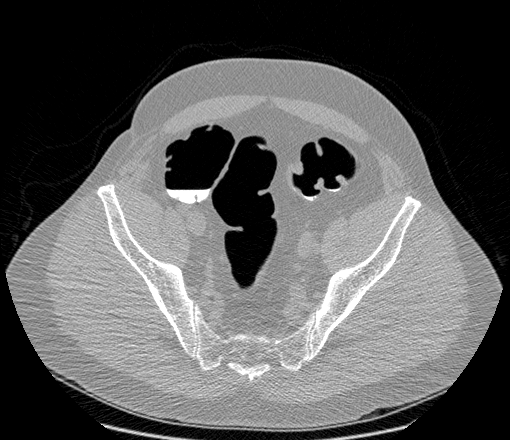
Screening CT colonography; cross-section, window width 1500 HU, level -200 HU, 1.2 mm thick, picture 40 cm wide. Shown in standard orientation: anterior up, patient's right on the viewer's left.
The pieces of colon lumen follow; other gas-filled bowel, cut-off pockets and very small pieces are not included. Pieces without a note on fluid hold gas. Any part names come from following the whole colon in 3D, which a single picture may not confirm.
In pixels: boxes by their left, top, right and bottom edges, outlines as x,y pairs in turn, points as (x, y).
Position: supine (lying on the back), as the fluid layers on the posterior side.
The slice lies about 9 cm below the iliac crests. 3 separate pieces of colon lumen.
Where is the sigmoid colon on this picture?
On the patient's left, outline (322,138,335,142,347,151,353,158,353,173,349,177,341,173,335,175,334,179,338,186,333,188,326,187,324,178,319,176,312,186,319,191,314,199,308,200,303,197,302,190,295,185,293,175,300,176,304,173,301,151,306,144,313,143,316,154,319,157,322,156,324,152,319,143), 2.2 cm wide, a little fluid, tagged (570 HU), up to 5 mm deep, fluid at (l=303, t=194, r=316, b=200).
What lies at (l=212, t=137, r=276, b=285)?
Rectum near the sigmoid colon, 3.5 cm wide.
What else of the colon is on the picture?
Cecum near the ascending colon, on the patient's right, (l=165, t=126, r=233, b=203), 3.8 cm wide, 15% of it is fluid, contrast-tagged, about 1020 HU, up to 12 mm deep, fluid at (l=167, t=188, r=209, b=203).